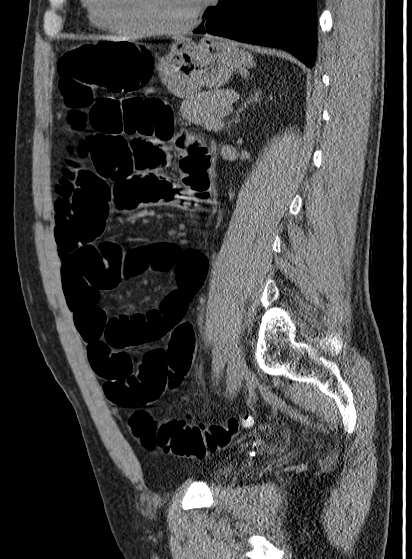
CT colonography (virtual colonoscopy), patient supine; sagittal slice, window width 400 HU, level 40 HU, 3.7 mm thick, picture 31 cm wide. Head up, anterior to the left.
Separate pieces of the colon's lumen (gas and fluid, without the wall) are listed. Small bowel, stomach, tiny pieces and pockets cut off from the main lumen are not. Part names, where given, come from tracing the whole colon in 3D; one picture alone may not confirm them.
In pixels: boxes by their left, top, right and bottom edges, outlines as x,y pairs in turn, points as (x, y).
The plane lies 4 cm left of the midline. 4 separate pieces of colon lumen.
1. Left colic (splenic) flexure running into the transverse colon: (l=58, t=42, r=151, b=91); 3.3 cm wide; gas-filled, no fluid.
2. Transverse colon: (l=60, t=79, r=90, b=106); 1.6 cm wide; no fluid.
3. Sigmoid colon: outline (179,422,182,422,180,429,183,432,186,432,188,429,192,433,195,429,199,432,200,442,203,447,203,456,200,457,194,451,190,451,188,454,185,451,182,454,174,451,171,445,173,441,172,430,167,435,165,442,160,442,159,437,161,428,171,423,176,425); 1.5 cm wide; gas-filled, no fluid.
4. Sigmoid colon: (l=211, t=428, r=229, b=444); 0.9 cm wide; gas-filled, no fluid.